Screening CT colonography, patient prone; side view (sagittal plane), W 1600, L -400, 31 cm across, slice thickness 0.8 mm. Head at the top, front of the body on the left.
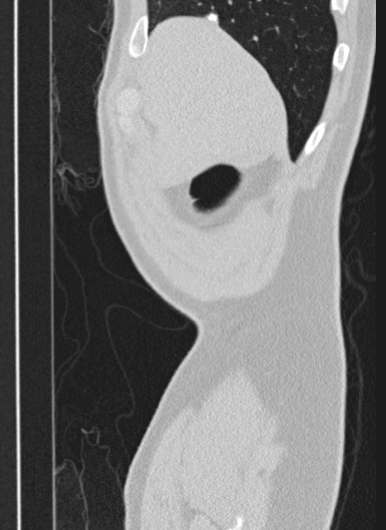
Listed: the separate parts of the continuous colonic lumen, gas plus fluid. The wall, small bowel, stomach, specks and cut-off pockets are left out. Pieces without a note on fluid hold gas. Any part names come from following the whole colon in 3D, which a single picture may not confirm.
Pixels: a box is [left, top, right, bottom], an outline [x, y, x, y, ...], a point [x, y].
The plane lies 14 cm right of the midline. The open lumen of the colon shows in one place.
1. Hepatic flexure running into the ascending colon: [190, 165, 238, 209]; 2.6 cm wide.